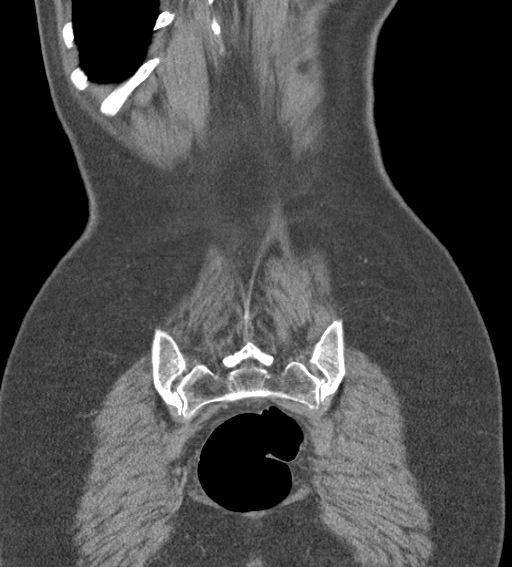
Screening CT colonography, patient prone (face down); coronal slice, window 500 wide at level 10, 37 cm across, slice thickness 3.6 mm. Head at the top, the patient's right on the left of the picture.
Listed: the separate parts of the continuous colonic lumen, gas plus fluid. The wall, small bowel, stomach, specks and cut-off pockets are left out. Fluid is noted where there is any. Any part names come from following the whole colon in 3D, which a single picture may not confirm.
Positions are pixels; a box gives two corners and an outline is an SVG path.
The open lumen of the colon shows in one place.
Rectum near the sigmoid colon, across the midline, at x1=199 y1=409 x2=301 y2=510: 4.8 cm wide.